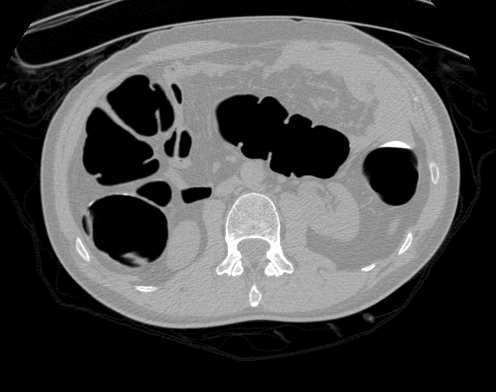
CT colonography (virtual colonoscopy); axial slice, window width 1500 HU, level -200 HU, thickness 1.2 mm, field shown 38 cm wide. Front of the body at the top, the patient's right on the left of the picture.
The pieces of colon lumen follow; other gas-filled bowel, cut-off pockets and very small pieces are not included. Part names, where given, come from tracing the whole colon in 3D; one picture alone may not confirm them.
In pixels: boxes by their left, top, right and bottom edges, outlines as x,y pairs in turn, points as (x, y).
The fluid lies against the front wall of the bowel, so the patient is prone (lying on the front).
Height: about 9 cm above the iliac crests. The open lumen of the colon shows in 6 places.
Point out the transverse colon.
On the patient's right, outline (96,108,150,147,152,154,142,164,155,159,158,166,154,172,123,182,103,184,97,179,102,176,100,172,91,173,86,169,83,156,88,137,87,121), 3.8 cm wide, gas only; on the patient's right, outline (137,75,147,78,148,87,152,91,156,90,154,85,158,85,172,109,172,122,164,130,160,110,157,108,154,111,156,132,151,135,139,133,127,124,107,98,108,94,126,79), 3.2 cm wide, filled with gas.
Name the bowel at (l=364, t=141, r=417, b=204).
Descending colon, 3.5 cm wide, fluid fills about 10%, tagged (800 HU), up to 8 mm deep, fluid at (l=378, t=141, r=410, b=150).
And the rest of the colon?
Ascending colon, on the patient's right, (l=89, t=195, r=167, b=265), 4.3 cm wide, filled with gas.
Ascending colon, on the patient's right, (l=137, t=182, r=170, b=205), 1.6 cm wide, gas-filled, no fluid.
Sigmoid colon, near the midline, outline (241,95,254,96,257,104,266,97,275,99,287,113,282,121,285,125,297,114,308,119,311,128,324,126,339,132,348,142,345,159,332,175,319,177,297,176,293,171,287,176,273,170,271,151,266,159,246,156,241,149,242,141,235,145,224,138,217,118,222,102), 3.8 cm wide, gas-filled, no fluid.